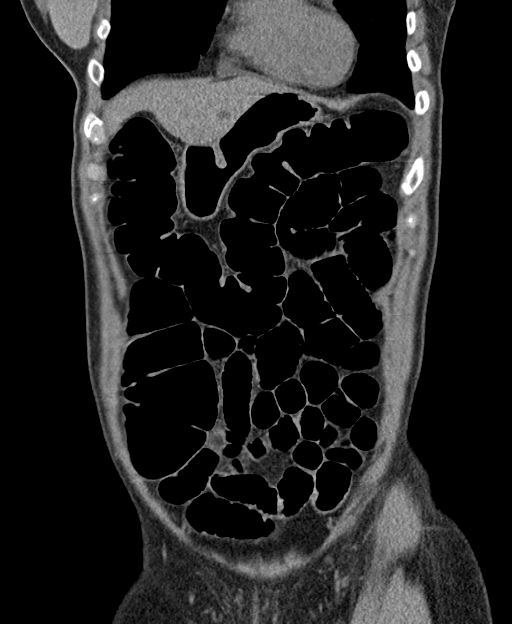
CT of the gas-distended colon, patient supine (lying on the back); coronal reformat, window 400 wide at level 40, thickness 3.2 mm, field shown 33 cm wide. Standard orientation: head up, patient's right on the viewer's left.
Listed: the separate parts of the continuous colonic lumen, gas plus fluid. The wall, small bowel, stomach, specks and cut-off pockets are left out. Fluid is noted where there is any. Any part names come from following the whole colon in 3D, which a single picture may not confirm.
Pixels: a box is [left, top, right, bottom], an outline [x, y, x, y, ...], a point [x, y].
The open lumen of the colon shows in 5 places.
1. Colon, across the midline: outline [374, 112, 392, 113, 403, 122, 406, 142, 395, 156, 363, 158, 308, 176, 282, 157, 279, 166, 297, 185, 287, 193, 267, 182, 284, 198, 273, 221, 247, 217, 272, 228, 275, 241, 267, 247, 279, 250, 283, 264, 281, 272, 270, 275, 285, 281, 273, 304, 280, 315, 263, 332, 237, 334, 199, 317, 183, 282, 163, 277, 160, 264, 152, 274, 140, 274, 129, 261, 132, 253, 119, 251, 116, 230, 128, 222, 112, 222, 109, 208, 123, 197, 112, 191, 116, 183, 138, 181, 120, 177, 116, 161, 127, 147, 117, 136, 131, 121, 149, 122, 173, 158, 167, 172, 175, 198, 168, 215, 172, 226, 157, 239, 174, 234, 179, 242, 194, 235, 214, 255, 217, 287, 223, 289, 232, 278, 251, 294, 253, 285, 240, 278, 243, 270, 228, 262, 221, 233, 223, 222, 239, 216, 230, 203, 236, 184, 256, 175, 254, 159, 281, 148, 286, 133, 301, 131, 308, 139, 315, 126, 330, 130, 335, 121, 350, 131, 354, 117]; 3.2 cm wide.
2. Colon, on the patient's right: outline [189, 323, 194, 323, 199, 331, 201, 356, 145, 371, 129, 383, 124, 383, 124, 376, 128, 371, 125, 362, 132, 344]; 2.2 cm wide.
3. Colon, on the patient's right: [126, 361, 216, 476]; 3.9 cm wide.
4. Colon, on the patient's right: [130, 280, 190, 332]; 2.8 cm wide.
5. Colon, on the patient's left: [353, 418, 374, 449]; 1.4 cm wide.